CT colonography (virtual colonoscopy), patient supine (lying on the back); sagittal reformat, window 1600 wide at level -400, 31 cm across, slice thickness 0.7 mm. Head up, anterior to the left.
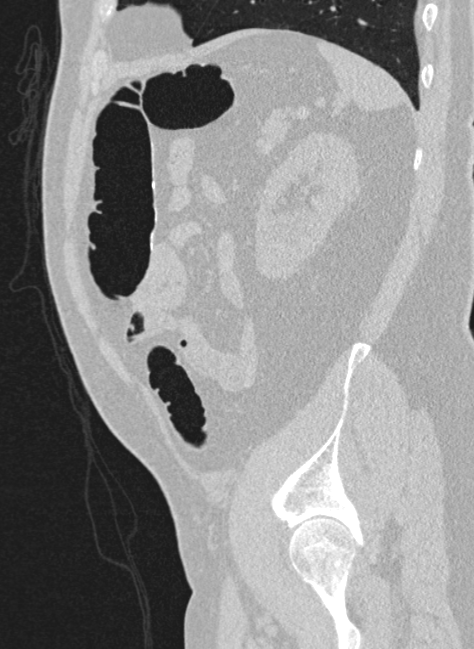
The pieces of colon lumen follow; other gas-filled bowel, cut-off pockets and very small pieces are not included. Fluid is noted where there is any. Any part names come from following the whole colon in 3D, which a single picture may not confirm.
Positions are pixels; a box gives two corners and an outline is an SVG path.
The plane lies 8 cm left of the midline. 4 separate pieces of colon lumen.
1. Colon: x1=88 y1=102 x2=153 y2=298; 3.7 cm wide; gas-filled; some tagged residue lies along the wall.
2. Colon: x1=112 y1=88 x2=138 y2=104; 0.8 cm wide.
3. Colon: x1=143 y1=64 x2=233 y2=129; 3.5 cm wide.
4. Colon: outline M159 346L169 350L174 356V364L185 372L203 408L204 422L200 430L204 438L198 445L186 440L175 427L171 420L172 413L168 410L171 402L164 401L159 394L160 389L151 385L148 356Z; 2.1 cm wide.